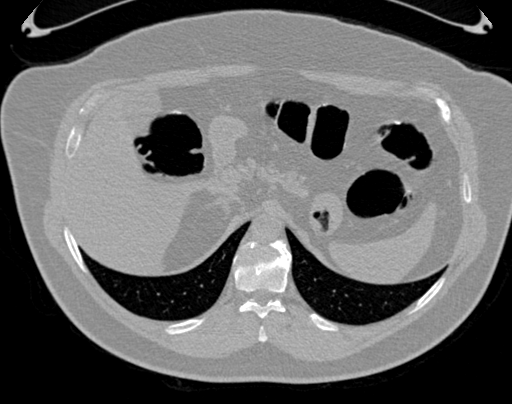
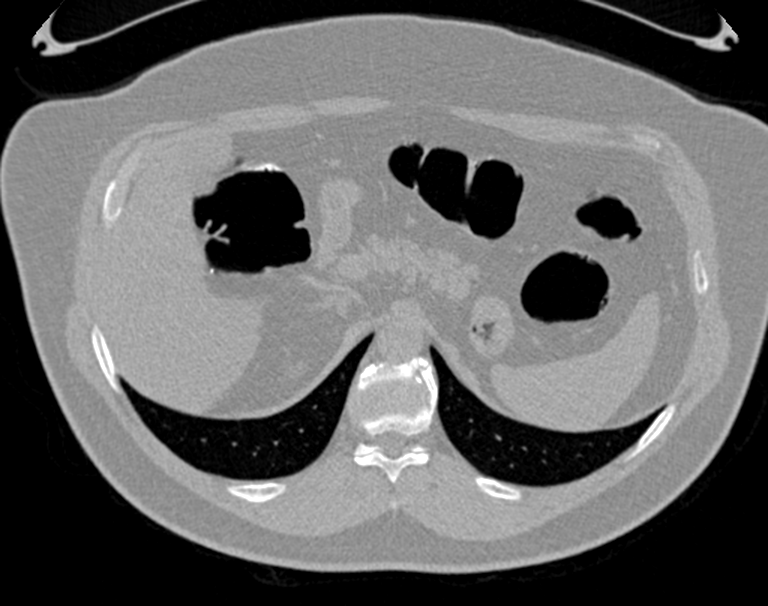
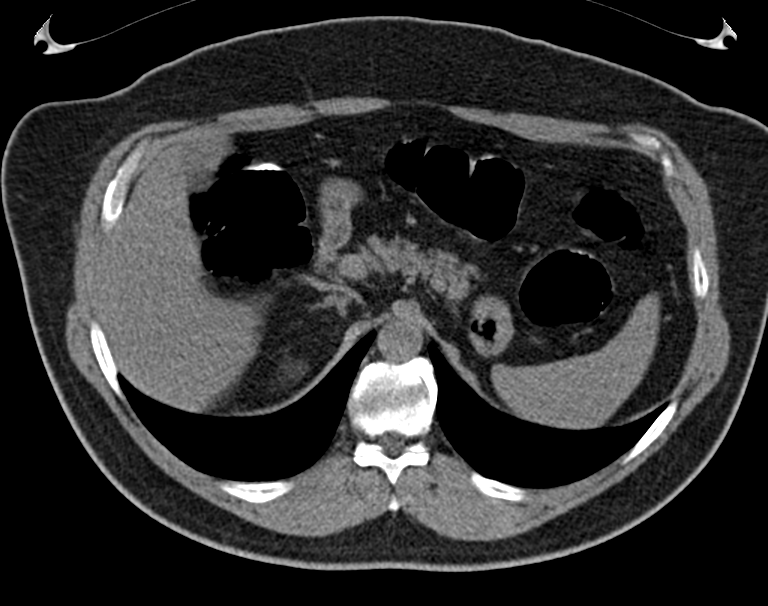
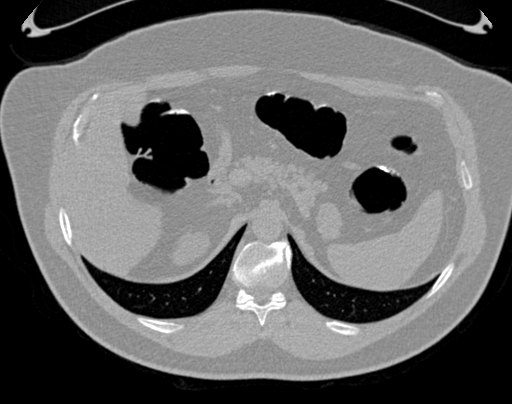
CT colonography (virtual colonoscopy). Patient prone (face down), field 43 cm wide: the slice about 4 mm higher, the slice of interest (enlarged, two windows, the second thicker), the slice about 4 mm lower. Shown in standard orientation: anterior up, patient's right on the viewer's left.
Level: about 18 cm above the top of the iliac crests.
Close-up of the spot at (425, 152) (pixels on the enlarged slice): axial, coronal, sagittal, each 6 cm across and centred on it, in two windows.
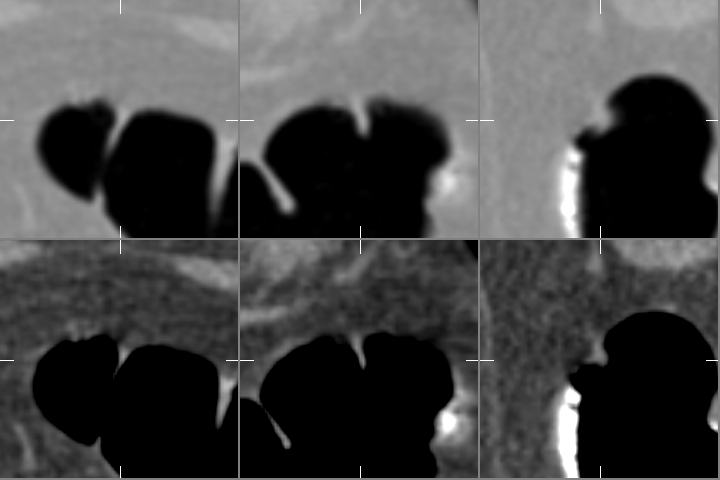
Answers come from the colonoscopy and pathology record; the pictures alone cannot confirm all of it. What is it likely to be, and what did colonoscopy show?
No polyp was recorded on CT or at colonoscopy, so this is likely a fold or residue.